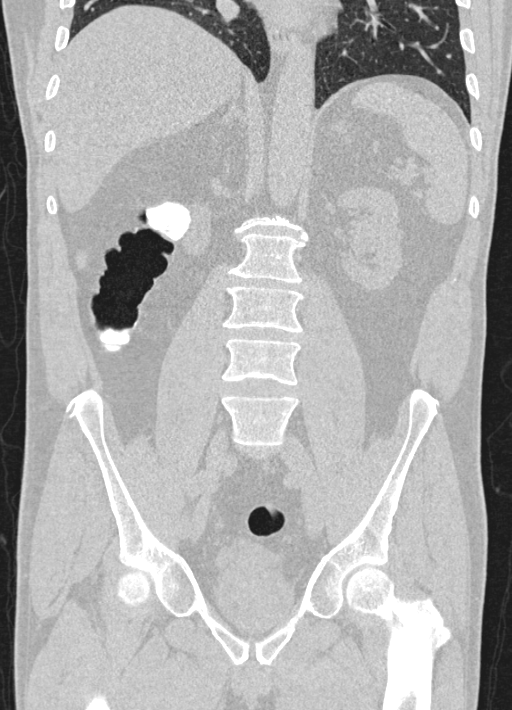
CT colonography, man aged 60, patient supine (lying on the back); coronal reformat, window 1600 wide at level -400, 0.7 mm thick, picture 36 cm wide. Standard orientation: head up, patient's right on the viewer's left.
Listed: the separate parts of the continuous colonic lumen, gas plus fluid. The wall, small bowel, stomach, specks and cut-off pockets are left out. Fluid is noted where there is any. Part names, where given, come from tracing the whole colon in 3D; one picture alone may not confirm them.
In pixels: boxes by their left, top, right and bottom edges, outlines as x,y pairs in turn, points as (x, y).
2 separate pieces of colon lumen.
Loop of colon, on the patient's right, at outline (147,229,170,242,172,249,160,253,166,261,165,269,152,278,151,286,136,305,136,318,128,339,110,351,100,338,100,324,92,307,93,298,100,293,101,276,108,269,106,255,113,249,120,252,122,234): 3.2 cm wide, 10% of it is fluid, tagged bright, near 680 HU, fluid at (l=100, t=325, r=131, b=351). Loop of colon, near the midline, at (l=249, t=507, r=283, b=534): 1.6 cm wide.